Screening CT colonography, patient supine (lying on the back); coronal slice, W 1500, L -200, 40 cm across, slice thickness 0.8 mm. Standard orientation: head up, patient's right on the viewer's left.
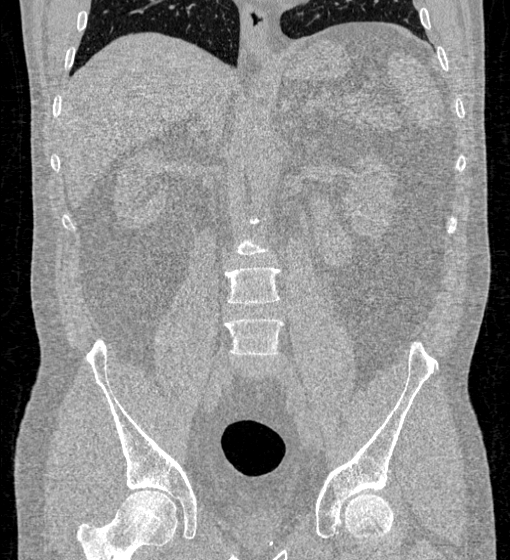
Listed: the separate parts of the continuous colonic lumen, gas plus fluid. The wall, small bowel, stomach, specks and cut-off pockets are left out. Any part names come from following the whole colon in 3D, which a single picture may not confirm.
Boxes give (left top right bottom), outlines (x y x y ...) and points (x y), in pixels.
One piece of colon lumen.
1. Rectosigmoid region, near the midline: (221 421 284 475); 4.0 cm wide; filled with gas.